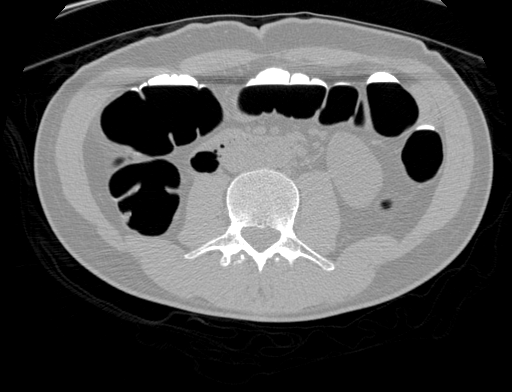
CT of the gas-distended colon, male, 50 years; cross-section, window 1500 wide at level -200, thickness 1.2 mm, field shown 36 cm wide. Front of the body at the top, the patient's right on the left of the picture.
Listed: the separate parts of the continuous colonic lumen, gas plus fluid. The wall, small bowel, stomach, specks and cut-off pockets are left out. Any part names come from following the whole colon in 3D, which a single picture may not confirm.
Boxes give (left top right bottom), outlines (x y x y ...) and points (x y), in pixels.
Patient prone (lying on the front): fluid settles along the anterior wall.
Height: about 3 cm above the iliac crests. The open lumen of the colon shows in 6 places.
1. Transverse colon, on the patient's right: (101 74 221 155); 4.2 cm wide; 10% of it is fluid, contrast-tagged, about 1070 HU, fluid at (132 74 206 92).
2. Ascending colon, on the patient's right: (109 160 179 234); 2.9 cm wide; gas-filled, no fluid.
3. Transverse colon, near the midline: (239 68 325 117); 2.9 cm wide; 30% of it is fluid, contrast-tagged, about 1060 HU, up to 14 mm deep, fluid at (246 68 325 87).
4. Transverse colon, on the patient's left: (319 82 357 123); 2.0 cm wide; filled with gas.
5. Transverse colon, on the patient's left: (367 72 417 135); 3.1 cm wide; fluid fills about 10%, tagged (2180 HU), up to 9 mm deep, fluid at (368 72 396 84).
6. Descending colon, on the patient's left: (402 124 442 181); 2.8 cm wide; fluid fills about 5%, tagged bright, near 760 HU, up to 6 mm deep, fluid at (417 124 434 131).